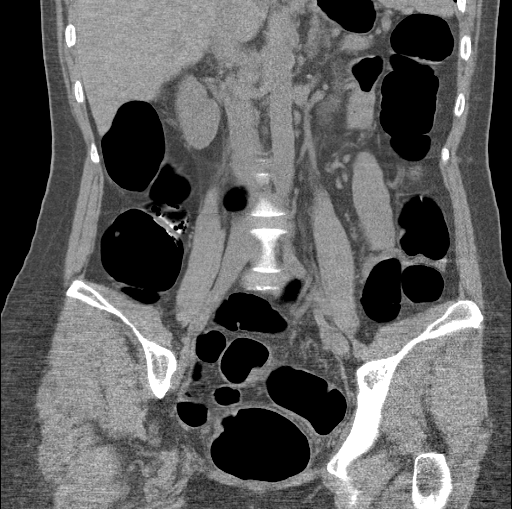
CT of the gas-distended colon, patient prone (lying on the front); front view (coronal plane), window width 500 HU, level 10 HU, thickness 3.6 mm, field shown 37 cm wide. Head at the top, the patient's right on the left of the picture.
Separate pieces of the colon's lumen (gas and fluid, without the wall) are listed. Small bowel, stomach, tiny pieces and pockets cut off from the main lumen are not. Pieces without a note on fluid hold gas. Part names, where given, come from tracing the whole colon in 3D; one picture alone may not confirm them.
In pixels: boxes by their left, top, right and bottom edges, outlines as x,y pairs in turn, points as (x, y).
12 separate pieces of colon lumen.
| Part | Side | Place | Width | Content |
| --- | --- | --- | --- | --- |
| hepatic flexure | on the patient's right | (l=102, t=102, r=163, b=188) | 4.3 cm | gas |
| ascending colon | on the patient's right | (l=102, t=210, r=181, b=289) | 4.4 cm | gas |
| ascending colon | on the patient's right | (l=127, t=289, r=154, b=300) | 0.6 cm | gas |
| transverse colon near the hepatic flexure | on the patient's right | (l=154, t=176, r=186, b=199) | 1.3 cm | gas |
| ascending colon | on the patient's right | (l=159, t=210, r=187, b=228) | 1.2 cm | both gas and fluid |
| rectum | near the midline | (l=212, t=409, r=308, b=480) | 4.9 cm | gas |
| sigmoid colon | near the midline | outline (238,339,247,339,260,344,265,349,267,355,262,363,254,363,243,379,233,381,228,379,221,364,225,353,228,349,232,348,231,345) | 2.0 cm | gas |
| sigmoid colon | on the patient's left | outline (286,368,323,380,324,396,335,390,344,399,341,404,344,405,342,417,329,431,320,433,307,417,274,400,269,391,271,377) | 2.9 cm | gas |
| transverse colon near the splenic flexure | on the patient's left | (l=381, t=56, r=437, b=158) | 3.7 cm | gas |
| splenic flexure | on the patient's left | (l=391, t=16, r=452, b=59) | 3.0 cm | gas |
| transverse colon | on the patient's left | (l=402, t=201, r=447, b=258) | 2.7 cm | gas |
| junction of the sigmoid and descending colon | on the patient's left | (l=403, t=267, r=442, b=300) | 2.3 cm | gas |